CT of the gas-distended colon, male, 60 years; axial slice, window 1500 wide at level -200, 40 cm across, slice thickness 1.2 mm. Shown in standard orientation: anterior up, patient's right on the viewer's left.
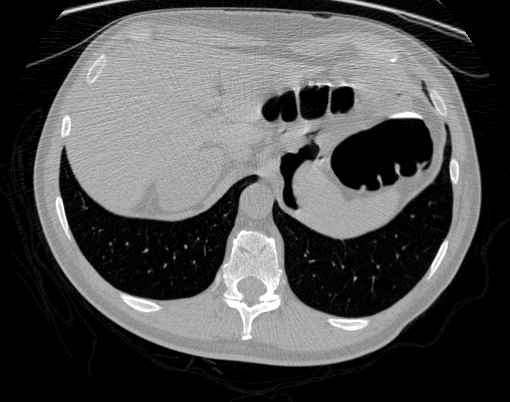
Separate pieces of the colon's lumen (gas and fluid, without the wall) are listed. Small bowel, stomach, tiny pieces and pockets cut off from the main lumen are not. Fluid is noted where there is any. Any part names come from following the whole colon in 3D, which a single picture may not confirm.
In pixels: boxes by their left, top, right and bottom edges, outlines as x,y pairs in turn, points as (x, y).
Patient prone: fluid settles along the front wall.
The slice lies about 15 cm above the top of the iliac crests. 4 separate pieces of colon lumen.
| Part | Side | Place | Width | Content |
| --- | --- | --- | --- | --- |
| transverse colon | near the midline | (l=262, t=91, r=296, b=120) | 1.4 cm | gas |
| transverse colon | on the patient's left | (l=300, t=83, r=328, b=118) | 2.0 cm | gas |
| transverse colon | on the patient's left | (l=331, t=83, r=353, b=112) | 1.7 cm | fluid fills about 10%, contrast-tagged, about 270 HU, up to 5 mm deep, fluid at (l=334, t=83, r=347, b=88) |
| left colic (splenic) flexure | on the patient's left | (l=331, t=112, r=432, b=189) | 3.8 cm | 5% of it is fluid, contrast-tagged, about 790 HU, up to 6 mm deep, fluid at (l=389, t=112, r=420, b=119) |